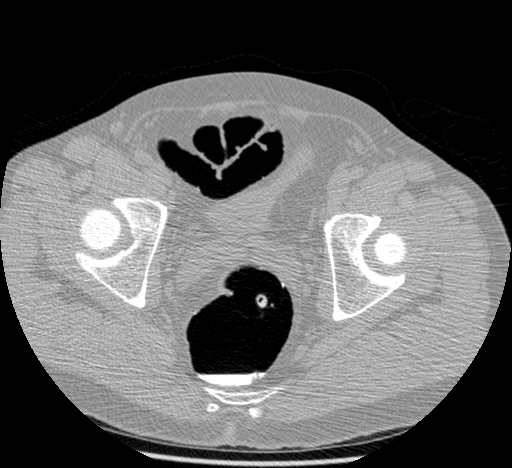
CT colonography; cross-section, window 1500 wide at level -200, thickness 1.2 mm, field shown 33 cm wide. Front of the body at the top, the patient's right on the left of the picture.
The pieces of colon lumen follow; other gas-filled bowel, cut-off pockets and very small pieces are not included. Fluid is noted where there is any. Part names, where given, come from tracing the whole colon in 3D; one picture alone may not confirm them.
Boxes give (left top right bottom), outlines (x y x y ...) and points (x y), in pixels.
Patient supine (face up): fluid settles along the posterior wall.
The slice lies about 12 cm below the top of the iliac crests. Colon lumen: one piece.
1. Rectum, near the midline: (187 268 292 385); 5.5 cm wide; 10% of it is fluid, contrast-tagged, about 1040 HU, up to 9 mm deep, fluid at (199 372 263 385).